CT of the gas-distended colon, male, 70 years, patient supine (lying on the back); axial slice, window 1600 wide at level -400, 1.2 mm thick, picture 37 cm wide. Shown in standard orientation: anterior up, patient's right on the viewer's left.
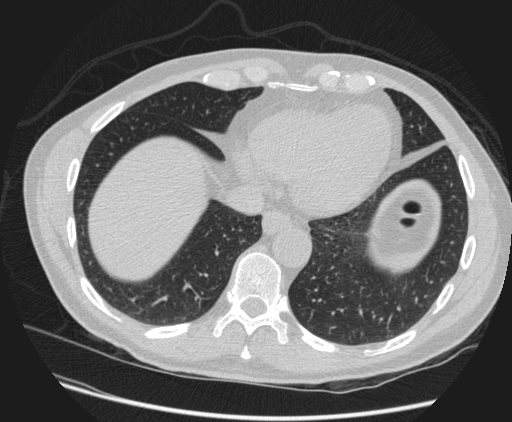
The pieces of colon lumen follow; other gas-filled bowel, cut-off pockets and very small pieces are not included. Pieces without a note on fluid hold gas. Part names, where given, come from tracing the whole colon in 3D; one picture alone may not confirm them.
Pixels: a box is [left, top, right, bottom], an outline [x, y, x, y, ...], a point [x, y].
Level: about 21 cm above the iliac crests. One piece of colon lumen.
1. Splenic flexure, on the patient's left: [404, 202, 418, 212]; 0.7 cm wide.